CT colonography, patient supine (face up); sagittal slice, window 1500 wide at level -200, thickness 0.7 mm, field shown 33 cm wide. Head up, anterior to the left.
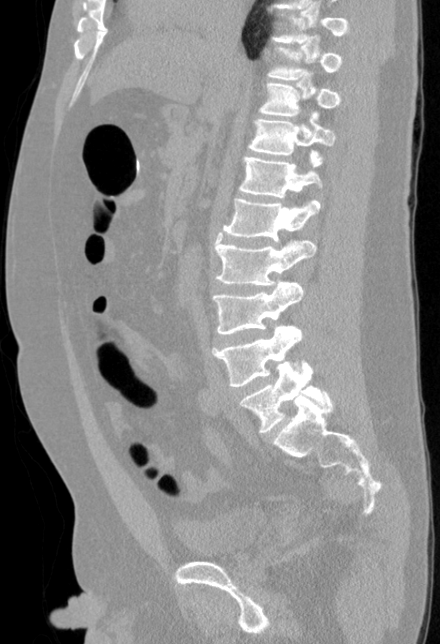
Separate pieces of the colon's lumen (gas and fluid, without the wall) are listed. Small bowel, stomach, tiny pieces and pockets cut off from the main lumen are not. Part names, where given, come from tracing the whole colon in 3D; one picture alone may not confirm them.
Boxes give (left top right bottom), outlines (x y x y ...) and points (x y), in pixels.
The plane lies 2 cm right of the midline. Colon lumen: 4 pieces.
Transverse colon at (83 125 139 194): 3.6 cm wide, a little fluid, contrast-tagged, about 270 HU, up to 4 mm deep, fluid at (134 158 139 176). Sigmoid colon at outline (106 344 112 345 125 357 133 376 151 390 154 396 151 403 148 405 135 403 102 374 99 349): 2.1 cm wide, gas-filled, no fluid. Sigmoid colon at (131 446 146 464): 1.0 cm wide, filled with gas. Sigmoid colon at (159 476 175 492): 1.0 cm wide, gas-filled, no fluid.